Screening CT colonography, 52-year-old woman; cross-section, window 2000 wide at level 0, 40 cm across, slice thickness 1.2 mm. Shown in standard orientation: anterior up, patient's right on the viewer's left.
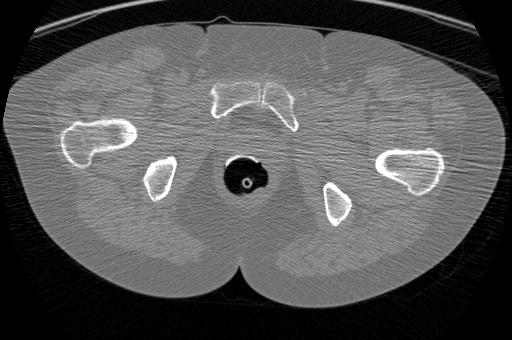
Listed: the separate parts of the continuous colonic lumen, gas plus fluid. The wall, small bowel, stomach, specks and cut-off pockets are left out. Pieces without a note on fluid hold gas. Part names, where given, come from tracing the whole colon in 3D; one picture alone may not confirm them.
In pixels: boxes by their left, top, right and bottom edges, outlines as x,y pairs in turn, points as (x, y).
Patient prone (lying on the front): fluid settles along the anterior wall.
Level: about 17 cm below the top of the iliac crests. The open lumen of the colon shows in one place.
1. Rectum, near the midline: (l=224, t=155, r=267, b=193); 2.8 cm wide; 15% of it is fluid, tagged bright, near 680 HU, fluid at (l=226, t=155, r=258, b=166).